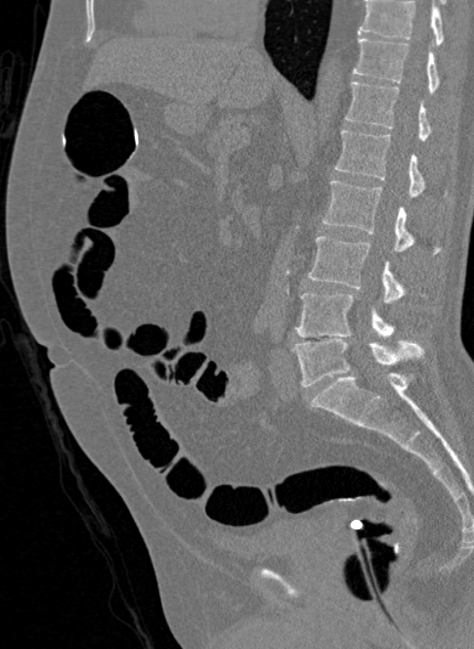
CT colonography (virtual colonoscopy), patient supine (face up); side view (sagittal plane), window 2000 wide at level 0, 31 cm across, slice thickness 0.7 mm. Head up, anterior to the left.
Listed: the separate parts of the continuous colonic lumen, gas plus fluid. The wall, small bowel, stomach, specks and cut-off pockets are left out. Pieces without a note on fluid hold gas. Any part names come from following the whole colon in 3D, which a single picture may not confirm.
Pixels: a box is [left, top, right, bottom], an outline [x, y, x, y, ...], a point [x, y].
The plane lies in the midline. 5 separate pieces of colon lumen.
1. Colon: [65, 91, 134, 175]; 4.4 cm wide; gas-filled; some tagged residue lies along the wall.
2. Colon: outline [123, 369, 129, 369, 142, 380, 154, 411, 152, 413, 156, 417, 155, 422, 161, 425, 170, 440, 176, 442, 175, 454, 162, 466, 154, 466, 149, 458, 142, 455, 134, 439, 135, 431, 131, 430, 132, 424, 127, 423, 128, 417, 124, 413, 131, 405, 129, 402, 119, 402, 115, 387, 117, 374]; 2.1 cm wide.
3. Colon: [167, 458, 204, 497]; 2.0 cm wide.
4. Colon: [206, 485, 267, 525]; 2.5 cm wide.
5. Colon: outline [329, 467, 349, 467, 365, 473, 382, 491, 388, 493, 388, 499, 381, 500, 374, 494, 333, 497, 298, 512, 291, 512, 280, 505, 277, 485, 289, 476]; 2.4 cm wide; gas, with bright residue at its wall.